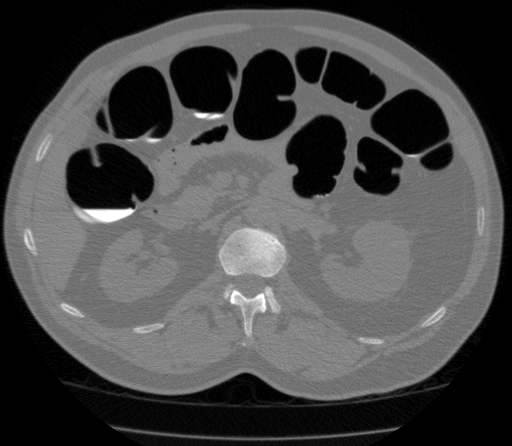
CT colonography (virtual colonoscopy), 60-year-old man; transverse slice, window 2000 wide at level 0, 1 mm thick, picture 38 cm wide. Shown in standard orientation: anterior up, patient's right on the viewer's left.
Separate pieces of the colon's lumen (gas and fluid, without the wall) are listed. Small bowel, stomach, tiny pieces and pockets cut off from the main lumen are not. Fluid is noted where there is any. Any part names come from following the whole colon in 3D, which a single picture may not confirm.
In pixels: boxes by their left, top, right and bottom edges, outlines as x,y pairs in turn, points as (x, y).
Patient supine (face up): fluid settles along the back wall.
Height: about 9 cm above the top of the iliac crests. 11 separate pieces of colon lumen.
1. Ascending colon, on the patient's right: (l=67, t=144, r=152, b=224); 4.2 cm wide; fluid fills about 15%, tagged (1090 HU), up to 16 mm deep, fluid at (l=73, t=203, r=133, b=224).
2. Transverse colon near the hepatic flexure, on the patient's right: (l=97, t=112, r=106, b=130); 0.6 cm wide.
3. Transverse colon near the hepatic flexure, on the patient's right: (l=109, t=67, r=171, b=142); 4.3 cm wide; a little fluid, tagged (570 HU), up to 4 mm deep, fluid at (l=143, t=137, r=159, b=142).
4. Transverse colon, on the patient's right: (l=170, t=46, r=236, b=118); 4.0 cm wide; about 5% fluid, tagged bright, near 650 HU, up to 8 mm deep, fluid at (l=190, t=108, r=221, b=118).
5. Sigmoid colon, near the midline: (l=234, t=50, r=294, b=139); 3.6 cm wide.
6. Sigmoid colon, on the patient's left: (l=286, t=116, r=345, b=196); 3.8 cm wide.
7. Sigmoid colon, on the patient's left: (l=296, t=48, r=325, b=82); 1.9 cm wide.
8. Sigmoid colon, on the patient's left: outline (333,52,358,62,368,70,370,76,374,75,379,79,384,88,382,98,369,108,361,108,357,105,357,100,346,101,325,90,322,81); 3.0 cm wide.
9. Sigmoid colon, on the patient's left: (l=354, t=137, r=401, b=193); 2.2 cm wide.
10. Descending colon, on the patient's left: (l=372, t=90, r=447, b=153); 4.3 cm wide.
11. Descending colon, on the patient's left: (l=421, t=144, r=451, b=168); 1.4 cm wide.